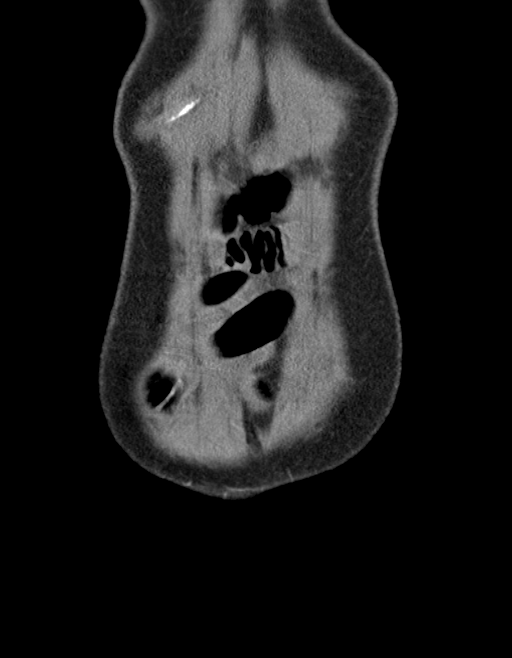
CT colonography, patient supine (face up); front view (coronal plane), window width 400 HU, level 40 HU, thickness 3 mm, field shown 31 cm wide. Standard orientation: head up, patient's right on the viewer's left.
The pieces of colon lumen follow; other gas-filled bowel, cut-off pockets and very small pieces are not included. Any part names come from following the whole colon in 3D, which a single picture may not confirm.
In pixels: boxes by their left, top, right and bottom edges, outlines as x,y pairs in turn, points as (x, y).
The open lumen of the colon shows in one place.
Colonic loop, near the midline, at (l=252, t=193, r=274, b=213): 0.9 cm wide, gas only.